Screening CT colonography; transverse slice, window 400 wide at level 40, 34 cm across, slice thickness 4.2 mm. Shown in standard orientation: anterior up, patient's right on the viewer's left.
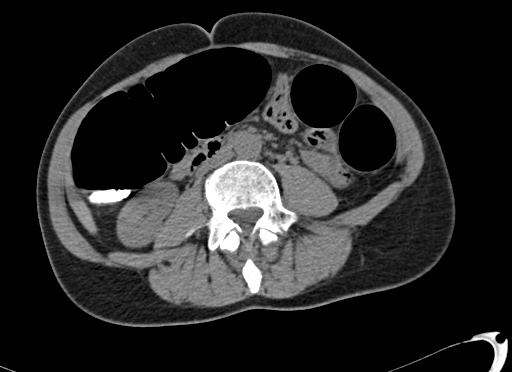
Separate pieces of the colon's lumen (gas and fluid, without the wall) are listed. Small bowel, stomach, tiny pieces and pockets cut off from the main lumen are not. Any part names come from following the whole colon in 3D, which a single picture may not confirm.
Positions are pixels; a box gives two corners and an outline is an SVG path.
The fluid lies against the posterior wall of the bowel, so the patient is supine.
Height: about 1 cm above the iliac crests. 3 separate pieces of colon lumen.
Transverse colon running into the hepatic flexure, on the patient's right, at outline M225 49L249 52L265 62L268 82L257 103L233 122L224 118L223 127L213 135L199 136L190 128L188 132L195 143L188 146L179 139L183 152L178 159L168 158L159 147L164 169L126 196L103 201L83 193L73 150L89 113L116 93H123L131 102L129 92L136 86H142L154 100L156 96L146 83L149 79L185 59Z: 5.4 cm wide, about 5% fluid, tagged bright, near 870 HU, up to 11 mm deep, fluid at x1=80 y1=186 x2=134 y2=201. Transverse colon, on the patient's left, at x1=292 y1=66 x2=354 y2=126: 3.8 cm wide, gas-filled, no fluid. Descending colon, on the patient's left, at x1=340 y1=106 x2=393 y2=168: 3.5 cm wide, gas-filled, no fluid.